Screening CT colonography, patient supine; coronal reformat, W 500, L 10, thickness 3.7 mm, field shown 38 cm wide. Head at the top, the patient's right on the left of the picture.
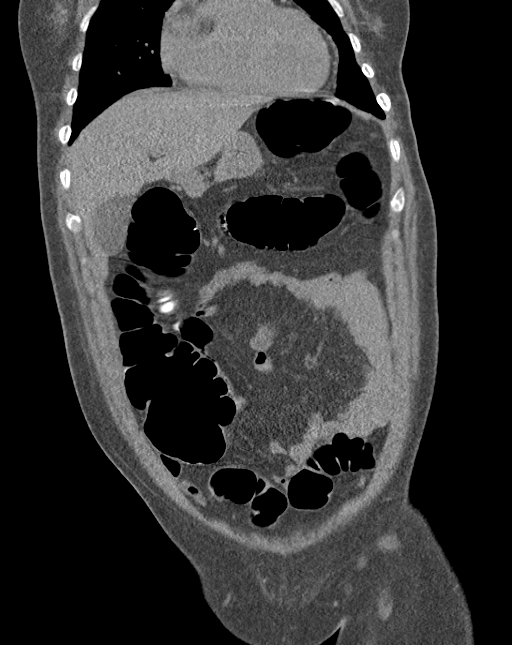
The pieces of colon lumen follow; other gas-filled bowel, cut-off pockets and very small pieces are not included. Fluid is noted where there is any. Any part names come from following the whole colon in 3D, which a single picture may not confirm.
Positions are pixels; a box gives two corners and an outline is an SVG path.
The open lumen of the colon shows in 12 places.
| Part | Side | Place | Width |
| --- | --- | --- | --- |
| ascending colon | on the patient's right | x1=114 y1=299 x2=151 y2=329 | 1.8 cm |
| ascending colon | on the patient's right | outline M120 276H128L133 280L139 287V295L143 299L136 297H128L119 294L116 287Z | 1.4 cm |
| cecum near the ascending colon | on the patient's right | outline M154 326L175 341L162 356L172 358L180 346L188 344L189 354L198 355L190 364L195 366L202 359L211 362L215 373L210 379H220L226 390L217 398H227L234 406L228 422L216 423L224 448L214 461L191 462L157 447L145 430L154 400L148 396L142 407L132 403L126 385L127 372L137 368L141 361L124 362L122 335Z | 5.1 cm |
| right colic (hepatic) flexure running into the ascending colon | on the patient's right | x1=128 y1=189 x2=198 y2=270 | 3.7 cm |
| sigmoid colon | near the midline | x1=214 y1=470 x2=255 y2=501 | 2.1 cm |
| transverse colon | near the midline | x1=228 y1=195 x2=343 y2=249 | 3.4 cm |
| sigmoid colon | near the midline | outline M270 490H274L284 497L285 506L270 522L263 524L257 520V516L263 515L262 511L259 507L253 506V503L254 500L264 496Z | 1.8 cm |
| transverse colon near the splenic flexure | on the patient's left | x1=258 y1=102 x2=333 y2=154 | 3.1 cm |
| sigmoid colon | on the patient's left | x1=289 y1=470 x2=331 y2=507 | 2.6 cm |
| sigmoid colon | on the patient's left | outline M338 435H343L348 440L360 439L361 444L359 449L363 452L366 450V446H369V455L372 463L369 466L363 464L353 469L352 460L347 458L345 461L346 469H344L340 457L334 452L332 457L338 469L333 473L326 470L316 455L324 448L332 446L334 438Z | 1.5 cm |
| splenic flexure running into the transverse colon | on the patient's left | x1=337 y1=108 x2=348 y2=131 | 0.8 cm |
| descending colon near the splenic flexure | on the patient's left | outline M350 156H358L366 165L365 170L374 176L378 184L377 197L363 207L352 203L342 184L343 180L359 174L353 173L343 176L340 173V165Z | 2.2 cm |